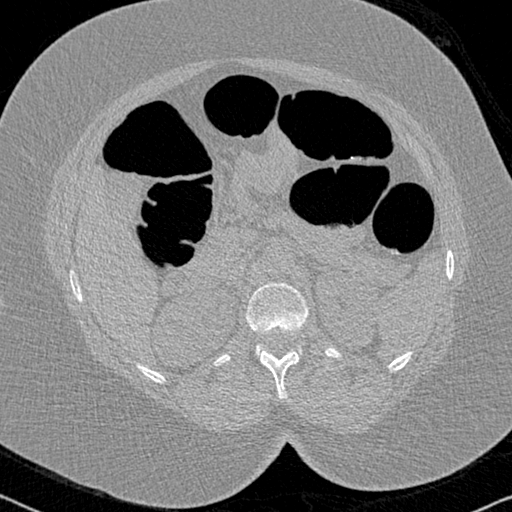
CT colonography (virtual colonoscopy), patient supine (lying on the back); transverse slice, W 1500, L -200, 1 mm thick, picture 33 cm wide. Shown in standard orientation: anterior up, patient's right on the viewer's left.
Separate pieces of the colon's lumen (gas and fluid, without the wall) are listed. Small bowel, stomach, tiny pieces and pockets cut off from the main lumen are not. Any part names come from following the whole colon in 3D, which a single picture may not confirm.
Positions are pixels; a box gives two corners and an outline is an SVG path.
Height: about 10 cm above the top of the iliac crests. The open lumen of the colon shows in 6 places.
Loop of colon, on the patient's right, at x1=103 y1=101 x2=211 y2=176: 4.4 cm wide, filled with gas. Loop of colon, on the patient's right, at x1=138 y1=175 x2=211 y2=266: 3.3 cm wide, no fluid. Loop of colon, near the midline, at x1=204 y1=75 x2=277 y2=136: 3.7 cm wide, gas only. Loop of colon, on the patient's left, at x1=278 y1=91 x2=392 y2=159: 4.1 cm wide, gas only. Loop of colon, on the patient's left, at x1=290 y1=165 x2=388 y2=225: 3.4 cm wide, gas-filled, no fluid. Loop of colon, on the patient's left, at x1=373 y1=183 x2=433 y2=252: 3.6 cm wide, gas only.